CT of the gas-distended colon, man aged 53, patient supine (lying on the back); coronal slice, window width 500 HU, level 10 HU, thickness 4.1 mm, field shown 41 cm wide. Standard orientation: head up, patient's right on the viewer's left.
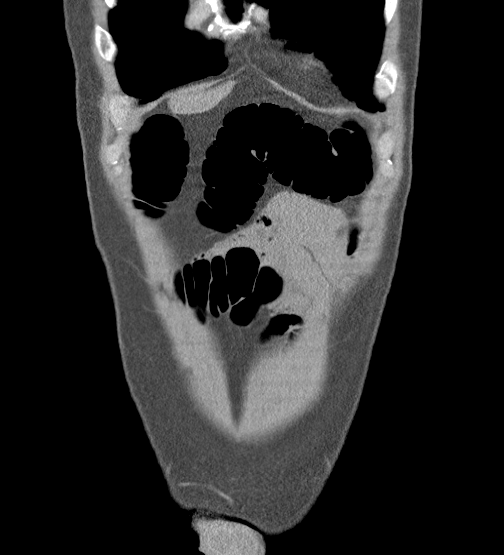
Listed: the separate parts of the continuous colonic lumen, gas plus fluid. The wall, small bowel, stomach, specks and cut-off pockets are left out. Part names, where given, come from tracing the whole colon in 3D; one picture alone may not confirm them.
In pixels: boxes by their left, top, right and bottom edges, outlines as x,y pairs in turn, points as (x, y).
6 separate pieces of colon lumen.
1. Colonic loop, on the patient's right: (l=134, t=115, r=187, b=200); 3.5 cm wide; no fluid.
2. Colonic loop, on the patient's right: (l=184, t=266, r=193, b=302); 0.6 cm wide; no fluid.
3. Colonic loop, on the patient's right: (l=194, t=261, r=209, b=301); 1.3 cm wide; no fluid.
4. Colonic loop, across the midline: outline (262,104,298,116,301,131,306,124,322,131,321,142,328,142,336,158,332,134,360,134,370,175,357,192,346,190,335,200,330,193,319,197,295,189,294,177,288,183,274,177,276,170,270,172,266,163,269,150,260,158,251,147,250,155,266,172,263,182,255,182,262,191,251,199,253,207,245,208,247,217,221,228,200,214,203,205,215,209,206,198,207,188,217,188,204,178,204,163,211,160,207,152,220,147,215,141,228,128,226,116,249,105,259,111); 4.0 cm wide; gas-filled, no fluid.
5. Colonic loop, near the midline: outline (236,249,247,249,253,253,257,260,256,272,250,290,233,302,227,286,226,305,221,309,216,300,213,304,215,312,211,309,211,285,214,282,212,263,215,258,220,258,223,261,224,278,227,281,229,278,227,256); 2.4 cm wide; filled with gas.
6. Colonic loop, near the midline: outline (264,269,271,271,279,280,279,289,277,293,266,299,255,299,252,312,249,317,244,320,237,320,233,316,233,307,248,297,254,295,258,277); 1.8 cm wide; filled with gas.